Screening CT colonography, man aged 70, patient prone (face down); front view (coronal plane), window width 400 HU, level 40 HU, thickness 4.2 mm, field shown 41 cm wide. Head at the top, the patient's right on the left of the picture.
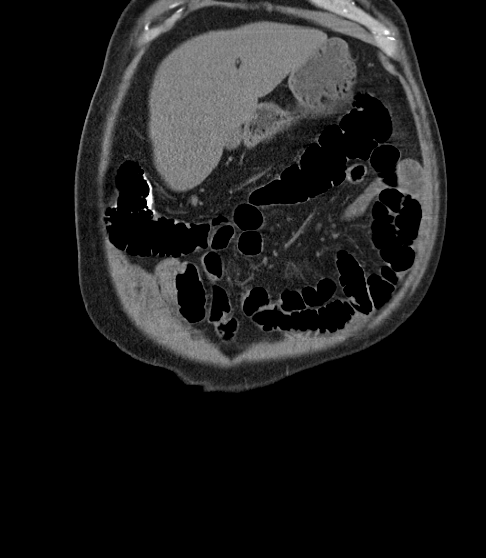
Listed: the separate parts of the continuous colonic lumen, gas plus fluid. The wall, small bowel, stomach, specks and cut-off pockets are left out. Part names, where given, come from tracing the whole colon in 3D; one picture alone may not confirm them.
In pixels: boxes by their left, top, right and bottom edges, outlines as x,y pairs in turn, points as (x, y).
The open lumen of the colon shows in 2 places.
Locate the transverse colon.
On the patient's right, outline (130,162,142,170,148,187,143,207,145,211,146,207,151,211,147,220,156,223,163,218,173,226,182,224,187,230,193,228,191,225,207,225,205,246,197,243,186,252,180,250,178,255,168,254,165,250,161,255,160,249,154,253,152,247,149,253,131,252,128,249,130,243,126,241,124,247,117,245,112,235,114,219,106,216,119,211,123,191,121,171), 2.9 cm wide, gas, with bright residue at its wall; on the patient's left, outline (366,99,373,100,387,114,389,133,381,141,371,137,375,145,366,158,350,157,346,153,344,175,338,183,330,178,329,186,308,194,303,200,257,204,250,201,255,191,275,181,281,182,286,169,294,166,300,172,306,151,314,145,323,148,320,138,328,128,336,127,344,136,347,130,341,126,343,119,352,110,366,112,367,104,361,105), 2.8 cm wide, gas only.